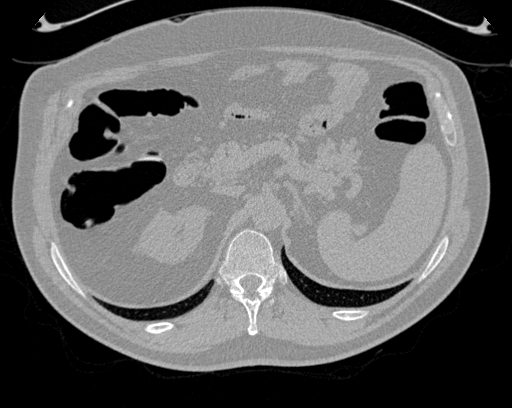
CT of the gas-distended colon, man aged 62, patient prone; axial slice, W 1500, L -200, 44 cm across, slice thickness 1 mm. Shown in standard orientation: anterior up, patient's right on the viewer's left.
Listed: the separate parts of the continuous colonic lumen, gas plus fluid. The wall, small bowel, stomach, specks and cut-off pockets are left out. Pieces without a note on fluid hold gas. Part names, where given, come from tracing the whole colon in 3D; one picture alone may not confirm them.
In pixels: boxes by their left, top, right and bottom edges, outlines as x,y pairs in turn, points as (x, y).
Height: about 15 cm above the iliac crests. Colon lumen: 5 pieces.
1. Loop of colon, on the patient's right: outline (149,161,164,165,162,179,139,196,114,204,108,219,95,223,93,218,88,217,81,224,84,227,78,227,63,217,62,194,65,190,69,195,76,191,75,185,69,183,75,173,116,172,130,168,135,162); 3.6 cm wide; gas, with bright residue at its wall.
2. Loop of colon, on the patient's right: outline (90,105,98,107,118,121,117,131,114,132,106,126,102,133,106,140,115,140,116,142,109,150,100,155,79,159,73,156,69,145,72,137,79,129,80,114); 2.6 cm wide.
3. Loop of colon, on the patient's right: (l=99, t=89, r=197, b=115); 2.1 cm wide.
4. Loop of colon, on the patient's left: (l=375, t=120, r=424, b=143); 1.9 cm wide.
5. Loop of colon, on the patient's left: (l=380, t=82, r=428, b=117); 2.6 cm wide.
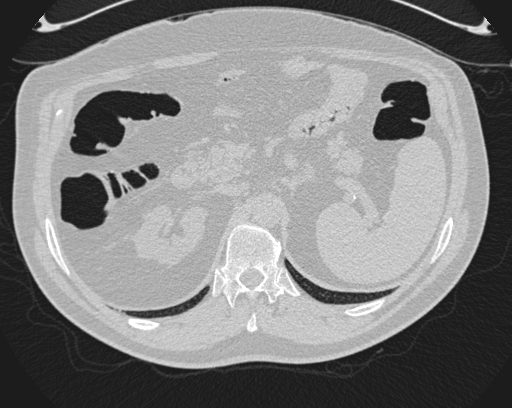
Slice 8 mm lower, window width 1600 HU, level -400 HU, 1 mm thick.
The open lumen of the colon shows in 6 places.
1. Loop of colon, on the patient's right: (l=61, t=174, r=107, b=228); 3.7 cm wide.
2. Loop of colon, on the patient's right: outline (112,91,165,94,178,103,179,110,174,115,162,112,156,115,157,112,151,109,149,113,152,116,147,119,117,115,118,122,124,128,116,145,98,141,94,149,105,152,96,155,75,152,70,143,72,137,77,135,74,132,75,119,80,110,98,95); 3.4 cm wide.
3. Loop of colon, on the patient's right: (l=108, t=173, r=120, b=196); 0.6 cm wide.
4. Loop of colon, on the patient's right: outline (130,171,137,173,144,179,145,181,143,184,134,187,123,176,123,173); 1.1 cm wide.
5. Loop of colon, on the patient's right: (l=140, t=164, r=157, b=178); 1.1 cm wide.
6. Loop of colon, on the patient's left: (l=373, t=81, r=429, b=139); 2.7 cm wide.
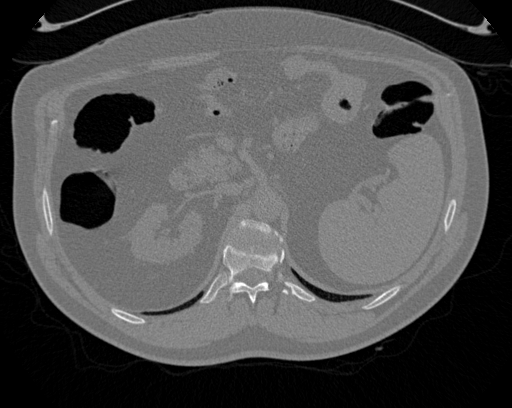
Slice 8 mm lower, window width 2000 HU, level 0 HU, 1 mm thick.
3 separate pieces of colon lumen.
1. Loop of colon, on the patient's right: (l=60, t=172, r=114, b=228); 4.3 cm wide.
2. Loop of colon, on the patient's right: (l=74, t=94, r=153, b=152); 4.3 cm wide.
3. Loop of colon, on the patient's left: outline (406,82,416,82,430,90,430,93,414,99,431,103,431,114,423,123,416,120,411,122,412,126,420,128,418,131,377,136,373,132,373,126,379,125,385,115,402,109,412,102,397,100,389,104,382,98,383,92,390,86); 2.0 cm wide.